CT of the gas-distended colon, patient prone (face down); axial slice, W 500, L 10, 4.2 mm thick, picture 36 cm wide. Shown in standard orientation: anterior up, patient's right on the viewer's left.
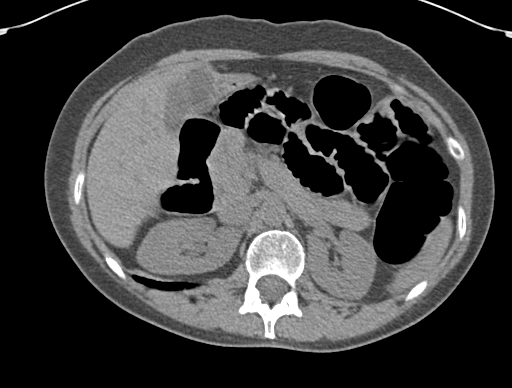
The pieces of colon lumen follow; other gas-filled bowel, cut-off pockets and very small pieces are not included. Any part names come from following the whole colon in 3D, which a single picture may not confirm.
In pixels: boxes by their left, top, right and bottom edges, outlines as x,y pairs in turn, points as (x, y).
Level: about 11 cm above the iliac crests. 2 separate pieces of colon lumen.
1. Transverse colon near the splenic flexure, on the patient's left: (l=314, t=77, r=369, b=128); 3.2 cm wide; gas only.
2. Descending colon, on the patient's left: outline (406,144,428,150,438,158,445,170,440,180,451,189,450,206,446,213,435,214,437,221,420,235,423,239,413,253,391,262,383,259,375,248,377,219,392,185,407,181,395,178,388,165,388,158); 3.7 cm wide; filled with gas.